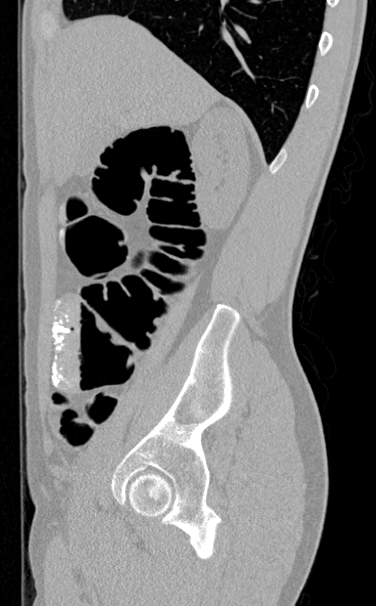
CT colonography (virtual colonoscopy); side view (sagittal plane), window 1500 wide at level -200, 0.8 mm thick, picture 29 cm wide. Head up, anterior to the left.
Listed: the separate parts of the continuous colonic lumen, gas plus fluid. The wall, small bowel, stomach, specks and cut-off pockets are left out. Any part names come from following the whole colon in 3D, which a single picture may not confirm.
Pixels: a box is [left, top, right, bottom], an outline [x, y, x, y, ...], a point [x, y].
Position: prone, as the fluid layers on the front side.
The plane lies 6 cm right of the midline. Colon lumen: 9 pieces.
| Part | Place | Width | Content |
| --- | --- | --- | --- |
| cecum | [51, 304, 133, 393] | 4.7 cm | fluid fills about 50%, near 160 HU, up to 26 mm deep, fluid at [51, 304, 83, 393] |
| transverse colon | [59, 199, 86, 220] | 1.4 cm | fluid fills about 25%, about 120 HU, up to 7 mm deep, fluid at [59, 203, 67, 219] |
| transverse colon | [60, 216, 126, 275] | 4.0 cm | a little fluid, contrast-tagged, about 220 HU, up to 5 mm deep, fluid at [60, 230, 66, 241] |
| cecum near the ascending colon | outline [128, 275, 139, 277, 151, 291, 152, 299, 158, 301, 160, 298, 165, 304, 164, 311, 151, 320, 154, 330, 144, 333, 149, 340, 145, 348, 139, 348, 134, 341, 122, 336, 81, 295, 83, 288, 98, 284, 102, 286, 103, 300, 107, 301, 107, 284, 114, 282, 130, 297, 130, 292, 122, 282] | 3.1 cm | filled with gas |
| transverse colon running into the right colic (hepatic) flexure | outline [153, 127, 168, 127, 171, 133, 182, 133, 194, 180, 178, 178, 179, 168, 164, 175, 157, 173, 155, 164, 150, 173, 141, 166, 141, 197, 132, 200, 135, 204, 132, 212, 119, 213, 96, 195, 92, 181, 100, 177, 95, 170, 109, 167, 102, 163, 101, 155, 117, 139] | 3.2 cm | gas only |
| ascending colon | outline [144, 270, 155, 272, 169, 279, 171, 283, 180, 284, 182, 286, 178, 290, 163, 293, 159, 287, 154, 285, 142, 274, 141, 272] | 1.0 cm | gas-filled, no fluid |
| ascending colon near the right colic (hepatic) flexure | [147, 178, 199, 226] | 1.8 cm | gas only |
| ascending colon | outline [152, 226, 191, 230, 200, 229, 204, 233, 204, 243, 195, 247, 202, 252, 200, 256, 195, 258, 180, 257, 165, 251, 161, 247, 172, 247, 181, 252, 186, 251, 184, 248, 185, 245, 182, 243, 174, 244, 155, 238, 149, 230] | 1.4 cm | no fluid |
| ascending colon | outline [155, 253, 163, 254, 170, 259, 177, 261, 183, 267, 183, 271, 173, 273, 162, 271, 150, 260, 152, 255] | 1.2 cm | gas only |